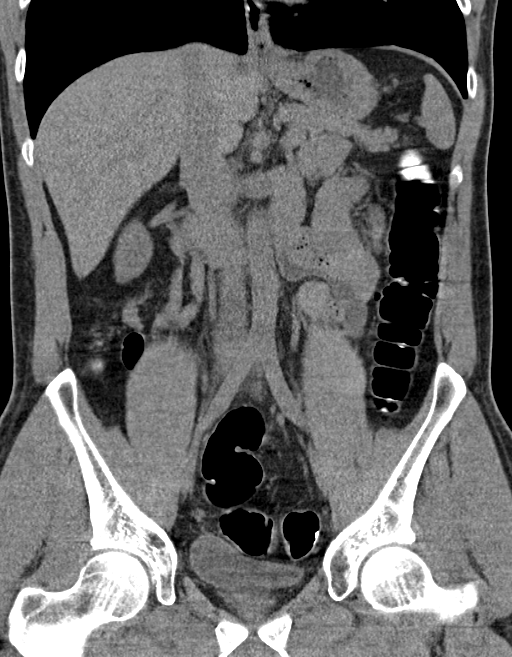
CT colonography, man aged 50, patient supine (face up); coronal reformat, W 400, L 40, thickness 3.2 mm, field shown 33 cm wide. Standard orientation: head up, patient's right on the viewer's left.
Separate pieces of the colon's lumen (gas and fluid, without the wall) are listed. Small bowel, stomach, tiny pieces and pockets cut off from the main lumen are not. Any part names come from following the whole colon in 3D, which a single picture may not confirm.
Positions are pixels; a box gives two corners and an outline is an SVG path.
6 separate pieces of colon lumen.
1. Sigmoid colon, near the midline: x1=203 y1=410 x2=261 y2=502; 2.5 cm wide; gas-filled, no fluid.
2. Sigmoid colon, near the midline: x1=223 y1=512 x2=268 y2=554; 2.0 cm wide; gas only.
3. Sigmoid colon, on the patient's left: x1=285 y1=512 x2=317 y2=556; 1.4 cm wide; filled with gas.
4. Junction of the sigmoid and descending colon, on the patient's left: x1=374 y1=368 x2=406 y2=397; 1.6 cm wide; gas-filled, no fluid.
5. Descending colon near the sigmoid colon, on the patient's left: outline M381 325L419 333L416 344L407 342L406 344L409 346L402 348L403 350L412 352L409 365L387 364L386 362H380L376 359L375 352L379 342L399 348L400 343L404 341L387 339L381 336Z; 1.2 cm wide; a trace of fluid.
6. Descending colon, on the patient's left: outline M407 157H414L418 166L426 167L438 195L434 228L420 230L435 237L437 246L435 278L420 282L435 284L434 294L418 291L420 297L430 302L420 325L381 314L385 290L393 284L411 289L413 284L405 275H393L390 270V239L399 211L400 176L408 166L403 164Z; 2.8 cm wide; fluid fills about 15%, contrast-tagged, about 380 HU, fluid at outline M407 157H414L418 160V166L426 167L429 171L430 179L433 181L437 191V219L434 228L421 229V226L435 223V215L433 213H429V207L434 205L437 201V195L435 192L429 186L428 188H425L424 186H421L420 188H416L415 186L414 188L411 185L407 188L404 186L401 189L402 182L400 180V176L401 171L406 169L408 166L403 164Z.